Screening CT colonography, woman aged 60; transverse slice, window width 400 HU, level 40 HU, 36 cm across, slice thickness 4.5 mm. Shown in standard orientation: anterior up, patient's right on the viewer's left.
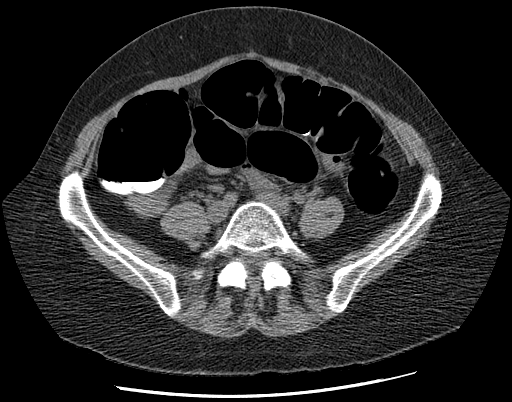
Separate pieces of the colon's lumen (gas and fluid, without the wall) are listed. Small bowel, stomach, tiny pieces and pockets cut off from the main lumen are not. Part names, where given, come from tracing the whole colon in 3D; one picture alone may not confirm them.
Pixels: a box is [left, top, right, bottom], an outline [x, y, x, y, ...], a point [x, y].
The fluid lies against the posterior wall of the bowel, so the patient is supine.
Level: about 2 cm below the iliac crests. 7 separate pieces of colon lumen.
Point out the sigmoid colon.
On the patient's right, [195, 108, 243, 165], 2.7 cm wide, gas only; near the midline, [249, 132, 314, 180], 2.9 cm wide, gas only.
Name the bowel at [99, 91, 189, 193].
Ascending colon near the cecum, 4.1 cm wide, about 10% fluid, tagged (480 HU), up to 12 mm deep, fluid at [103, 177, 161, 193].
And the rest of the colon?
Transverse colon, near the midline, [202, 61, 263, 126], 2.8 cm wide, gas only.
Transverse colon, near the midline, [260, 97, 279, 123], 1.3 cm wide, gas-filled, no fluid.
Transverse colon, on the patient's left, outline [292, 78, 300, 79, 301, 86, 306, 81, 317, 84, 317, 98, 324, 87, 346, 94, 349, 100, 333, 114, 334, 119, 340, 119, 353, 104, 362, 106, 369, 117, 367, 122, 373, 123, 378, 130, 375, 145, 368, 151, 356, 150, 367, 129, 366, 123, 346, 150, 334, 152, 319, 147, 327, 134, 329, 124, 326, 120, 313, 134, 311, 126, 304, 132, 286, 126, 285, 86], 2.5 cm wide, gas only.
Junction of the sigmoid and descending colon, on the patient's left, outline [372, 161, 384, 164, 379, 165, 377, 163, 374, 166, 380, 181, 384, 183, 387, 176, 390, 175, 395, 182, 394, 190, 389, 198, 381, 208, 375, 210, 365, 208, 360, 204, 365, 198, 362, 195, 353, 193, 349, 183, 352, 173], 2.0 cm wide, filled with gas.